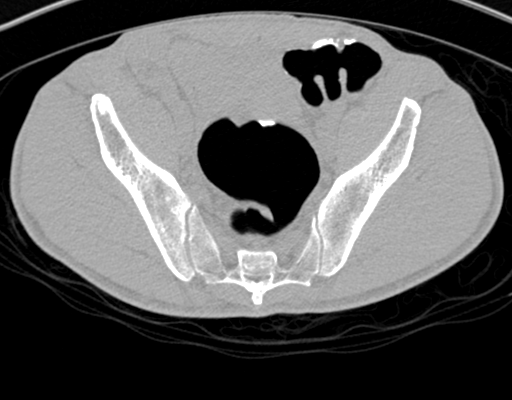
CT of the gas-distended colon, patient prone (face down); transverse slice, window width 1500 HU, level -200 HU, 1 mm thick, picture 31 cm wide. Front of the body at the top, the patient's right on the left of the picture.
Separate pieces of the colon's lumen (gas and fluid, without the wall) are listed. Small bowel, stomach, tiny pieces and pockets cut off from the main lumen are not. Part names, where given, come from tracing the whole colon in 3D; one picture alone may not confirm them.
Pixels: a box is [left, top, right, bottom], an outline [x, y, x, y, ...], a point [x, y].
The slice lies about 8 cm below the top of the iliac crests. The open lumen of the colon shows in 2 places.
1. Sigmoid colon near the rectum, near the midline: [198, 119, 318, 234]; 4.8 cm wide; gas, with bright residue at its wall.
2. Sigmoid colon, on the patient's left: outline [321, 40, 338, 43, 340, 46, 334, 48, 339, 54, 346, 46, 344, 42, 353, 40, 375, 52, 380, 66, 355, 90, 348, 89, 347, 69, 340, 66, 337, 70, 340, 91, 333, 99, 327, 93, 324, 77, 314, 74, 312, 80, 322, 98, 314, 105, 304, 97, 303, 83, 286, 69, 283, 59, 290, 51, 314, 52, 318, 49, 309, 48]; 2.0 cm wide; about 5% fluid, tagged (980 HU), up to 6 mm deep, fluid at [309, 40, 340, 49].